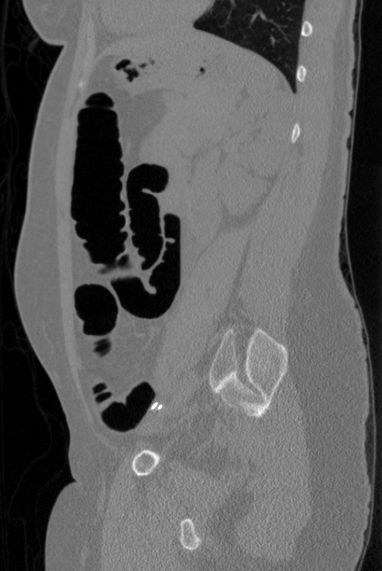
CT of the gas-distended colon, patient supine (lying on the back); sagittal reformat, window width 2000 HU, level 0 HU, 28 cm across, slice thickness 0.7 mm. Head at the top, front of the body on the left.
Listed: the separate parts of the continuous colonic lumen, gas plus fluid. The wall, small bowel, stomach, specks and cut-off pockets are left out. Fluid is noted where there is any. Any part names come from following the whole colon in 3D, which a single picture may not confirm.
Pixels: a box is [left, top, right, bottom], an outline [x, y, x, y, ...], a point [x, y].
The plane lies 5 cm left of the midline. 3 separate pieces of colon lumen.
Transverse colon at [71, 94, 126, 266]: 3.6 cm wide. Sigmoid colon at [75, 284, 116, 334]: 2.8 cm wide. Sigmoid colon at outline [144, 382, 152, 390, 153, 395, 143, 415, 133, 427, 125, 430, 109, 426, 103, 419, 105, 410, 113, 403, 121, 403, 125, 406, 128, 396]: 1.9 cm wide.